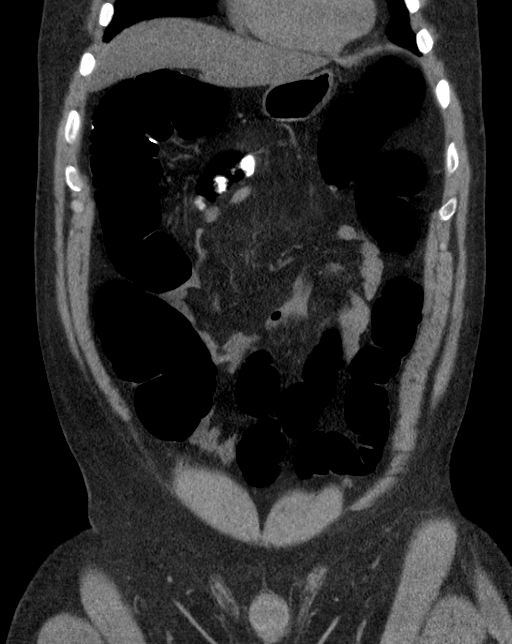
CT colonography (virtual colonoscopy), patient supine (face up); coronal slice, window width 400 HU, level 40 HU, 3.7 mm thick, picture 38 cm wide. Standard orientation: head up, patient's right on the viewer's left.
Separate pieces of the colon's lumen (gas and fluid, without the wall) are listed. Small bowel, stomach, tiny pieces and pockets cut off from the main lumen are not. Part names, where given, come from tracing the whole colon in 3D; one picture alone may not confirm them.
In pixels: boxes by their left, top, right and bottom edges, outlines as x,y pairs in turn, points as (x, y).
Colon lumen: 11 pieces.
1. Transverse colon, on the patient's right: outline (165,70,217,89,224,96,226,107,222,118,204,132,176,127,171,117,166,120,170,126,166,136,157,138,146,130,142,132,156,146,156,153,148,158,156,161,159,168,155,183,158,220,138,242,155,234,164,235,174,242,189,265,183,281,154,290,119,271,108,251,99,207,100,189,95,184,92,165,92,135,97,111,109,92,126,81,136,84,140,76); 4.4 cm wide; gas only.
2. Cecum near the ascending colon, on the patient's right: outline (112,282,133,286,140,296,155,298,182,316,205,350,212,366,210,403,205,413,199,411,194,427,184,437,154,433,139,414,138,390,162,378,164,372,139,380,124,378,106,353,95,306,100,290); 5.7 cm wide; no fluid.
3. Transverse colon, on the patient's right: outline (245,156,253,158,252,172,246,175,239,175,223,191,211,191,208,183,218,167,244,158); 1.5 cm wide; both gas and fluid.
4. Sigmoid colon, near the midline: (l=236, t=358, r=277, b=415); 3.0 cm wide; filled with gas.
5. Sigmoid colon, near the midline: (l=238, t=419, r=284, b=483); 3.0 cm wide; no fluid.
6. Sigmoid colon, on the patient's left: outline (325,348,331,348,335,359,330,373,330,386,308,428,297,434,289,433,281,422,281,403,289,391,306,384,307,374,311,375,308,371,312,361); 2.6 cm wide; gas-filled, no fluid.
7. Sigmoid colon, on the patient's left: (l=298, t=433, r=364, b=474); 2.8 cm wide; no fluid.
8. Left colic (splenic) flexure running into the transverse colon, on the patient's left: outline (386,60,396,61,418,78,418,105,352,176,343,181,333,180,325,173,320,158,325,123,332,111,358,93,365,78); 4.4 cm wide; gas only.
9. Descending colon near the sigmoid colon, on the patient's left: outline (398,279,419,289,419,319,413,324,412,340,399,357,395,371,386,380,369,381,385,392,386,400,385,433,375,445,366,443,362,439,365,435,348,422,347,386,354,377,351,365,361,351,367,347,384,348,374,339,374,309,385,296,385,288); 3.1 cm wide; gas only.
10. Descending colon, on the patient's left: (l=356, t=152, r=422, b=250); 3.4 cm wide; gas only.
11. Sigmoid-descending junction, on the patient's left: (l=361, t=449, r=376, b=466); 0.9 cm wide; gas only.